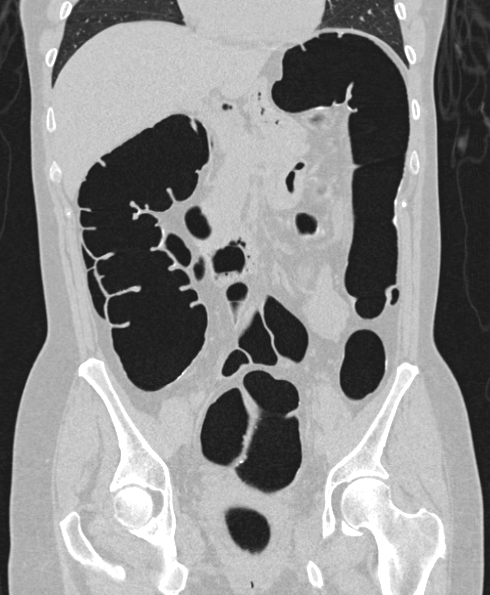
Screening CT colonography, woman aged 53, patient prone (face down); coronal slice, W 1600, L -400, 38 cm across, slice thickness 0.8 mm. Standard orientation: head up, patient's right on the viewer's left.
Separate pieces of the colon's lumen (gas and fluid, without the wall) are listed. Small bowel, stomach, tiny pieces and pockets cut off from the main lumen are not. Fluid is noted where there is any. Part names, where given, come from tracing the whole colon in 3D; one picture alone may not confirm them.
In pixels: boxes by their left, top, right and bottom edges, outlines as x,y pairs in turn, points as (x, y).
Colon lumen: 7 pieces.
| Part | Side | Place | Width | Content |
| --- | --- | --- | --- | --- |
| stretch from the hepatic flexure to the upper cecum or lowest ascending colon | on the patient's right | outline (173,115,186,116,196,133,197,121,205,131,208,155,194,170,194,188,177,200,167,186,171,203,164,210,147,203,141,208,133,200,128,205,136,210,132,220,141,214,156,219,160,238,149,250,171,259,169,271,186,274,188,283,177,288,196,293,188,305,204,307,206,326,200,349,180,374,147,390,128,377,114,348,112,329,130,322,112,323,108,314,110,298,142,287,105,289,97,263,115,253,95,256,87,247,83,231,97,227,82,225,81,211,92,210,78,198,89,170,96,163,106,166,103,156) | 5.7 cm | gas-filled; some tagged residue lies along the wall |
| sigmoid colon near the rectum | near the midline | (l=201, t=388, r=247, b=464) | 3.2 cm | gas |
| rectum | near the midline | (l=226, t=509, r=269, b=551) | 2.8 cm | gas |
| sigmoid colon | near the midline | (l=237, t=371, r=300, b=491) | 4.1 cm | gas |
| descending colon running into the splenic flexure | on the patient's left | outline (326,33,336,33,337,38,351,34,371,41,391,60,405,87,408,135,391,218,396,235,395,282,384,289,383,307,372,317,358,313,358,298,348,292,345,284,355,223,353,176,361,166,354,162,349,131,349,117,358,111,348,103,354,82,347,85,342,101,334,99,329,106,319,104,291,112,280,108,272,97,274,84,283,77,285,53,296,46,305,51,307,41) | 4.6 cm | gas-filled; some tagged residue lies along the wall |
| transverse colon | on the patient's left | (l=297, t=214, r=315, b=232) | 1.3 cm | gas |
| sigmoid-descending junction | on the patient's left | (l=340, t=330, r=384, b=398) | 3.2 cm | gas |